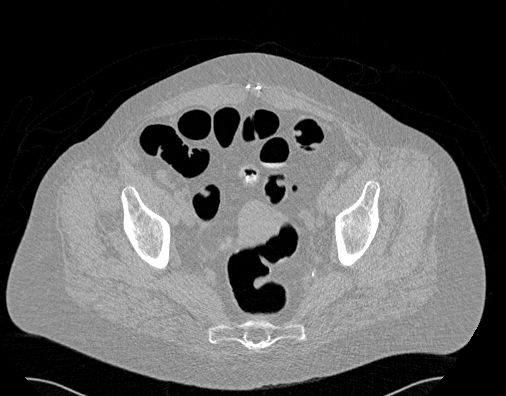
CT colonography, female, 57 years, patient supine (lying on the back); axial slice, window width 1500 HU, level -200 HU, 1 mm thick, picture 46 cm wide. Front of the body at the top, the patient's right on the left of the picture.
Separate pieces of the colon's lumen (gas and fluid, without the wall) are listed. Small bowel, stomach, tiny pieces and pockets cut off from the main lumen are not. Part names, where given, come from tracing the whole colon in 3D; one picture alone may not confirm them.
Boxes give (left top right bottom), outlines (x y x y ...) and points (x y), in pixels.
The slice lies about 11 cm below the top of the iliac crests. Colon lumen: 3 pieces.
1. Sigmoid colon near the rectum, near the midline: outline (285 227 291 227 296 233 294 250 274 262 259 253 258 258 268 272 252 281 256 290 271 283 282 287 283 305 270 312 246 311 239 305 230 283 229 260 243 250 265 245); 2.8 cm wide; gas-filled, no fluid.
2. Sigmoid colon, near the midline: outline (271 176 277 176 275 179 276 185 278 187 284 188 283 195 276 202 271 201 271 197 267 194 265 189); 1.2 cm wide; no fluid.
3. Sigmoid colon, on the patient's left: (294 119 323 144); 1.8 cm wide; gas only.
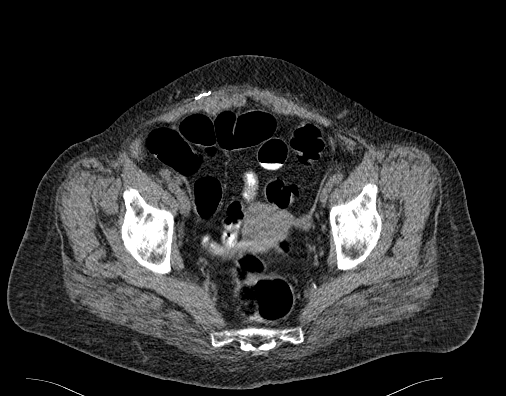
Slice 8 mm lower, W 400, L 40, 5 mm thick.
Colon lumen: 4 pieces.
1. Rectosigmoid region, near the midline: (246 259 258 266); 0.5 cm wide; filled with gas.
2. Rectosigmoid region, near the midline: (260 282 291 317); 2.8 cm wide; no fluid.
3. Sigmoid colon, near the midline: outline (278 180 280 183 278 189 281 192 284 192 286 188 289 188 287 203 282 206 280 206 275 199 269 199 267 193 268 186 272 183 277 182); 1.2 cm wide; filled with gas.
4. Sigmoid colon, on the patient's left: outline (307 126 316 129 318 134 314 138 316 141 320 141 322 143 321 149 313 153 315 155 314 158 305 155 302 149 297 149 293 147 291 144 292 140 294 140 297 137 295 134 296 131); 1.7 cm wide; gas only.
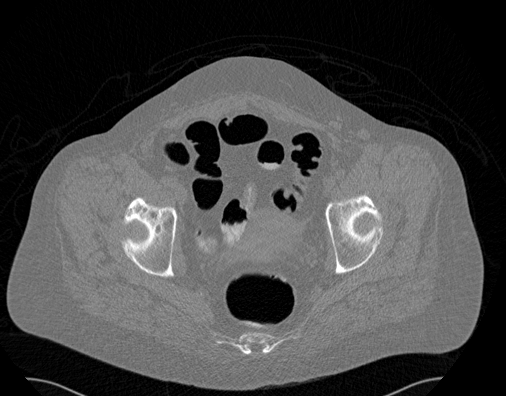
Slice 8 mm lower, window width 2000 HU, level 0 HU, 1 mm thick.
3 separate pieces of colon lumen.
1. Rectum, near the midline: (227 276 293 326); 4.4 cm wide; fluid fills about 5%, tagged (260 HU), up to 6 mm deep, fluid at (242 320 267 326).
2. Sigmoid colon, near the midline: outline (279 190 282 191 282 196 286 200 288 200 291 195 293 197 295 200 295 207 293 210 290 204 285 206 284 208 280 208 274 202 274 195); 1.0 cm wide; no fluid.
3. Sigmoid colon, on the patient's left: outline (305 133 311 134 317 140 317 148 320 151 319 156 313 155 310 158 310 160 312 162 316 162 317 165 313 168 307 168 305 170 308 175 304 175 302 173 301 168 298 166 298 163 293 160 291 156 293 151 300 152 304 147 301 143 294 144 292 141 293 138); 1.4 cm wide; gas only.